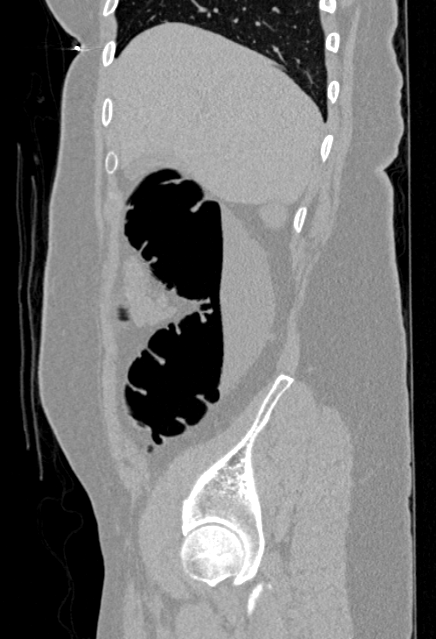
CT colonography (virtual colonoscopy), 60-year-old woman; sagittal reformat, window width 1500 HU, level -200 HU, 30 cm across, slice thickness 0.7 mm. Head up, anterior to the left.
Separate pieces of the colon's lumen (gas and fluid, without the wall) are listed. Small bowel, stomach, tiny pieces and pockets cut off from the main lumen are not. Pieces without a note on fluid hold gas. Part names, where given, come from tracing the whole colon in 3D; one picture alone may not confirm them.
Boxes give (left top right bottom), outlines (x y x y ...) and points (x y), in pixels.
Patient supine (face up): fluid settles along the back wall.
The plane lies 9 cm right of the midline. Colon lumen: one piece.
Ascending colon at outline (167 169 179 177 161 185 192 180 201 190 190 212 205 201 228 208 265 251 275 313 270 339 239 380 213 402 196 394 205 406 201 417 188 424 176 416 183 430 159 433 158 444 127 402 126 386 147 395 130 382 131 365 143 350 163 365 165 358 148 346 152 336 170 324 179 335 187 315 198 313 204 324 205 313 214 311 201 309 211 303 204 298 168 288 153 273 158 257 142 255 148 240 137 249 125 233 127 212 134 209 128 200 146 177): 6.0 cm wide, 30% of it is fluid, untagged (30 HU), up to 41 mm deep, fluid at (217 206 275 392).